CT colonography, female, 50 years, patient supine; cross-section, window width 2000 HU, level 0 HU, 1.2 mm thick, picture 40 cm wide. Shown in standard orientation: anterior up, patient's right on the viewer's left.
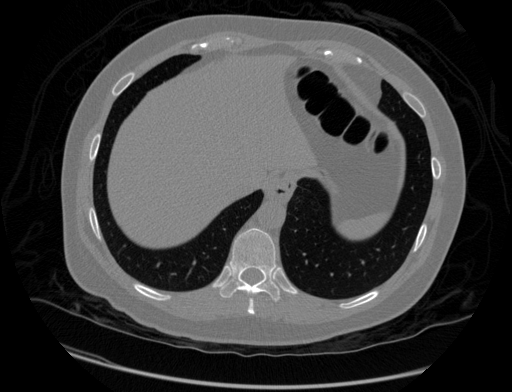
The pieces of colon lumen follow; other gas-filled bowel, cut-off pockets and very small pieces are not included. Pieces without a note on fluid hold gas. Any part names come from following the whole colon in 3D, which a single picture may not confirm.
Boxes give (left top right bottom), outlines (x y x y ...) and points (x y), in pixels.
The slice lies about 20 cm above the iliac crests. 3 separate pieces of colon lumen.
| Part | Side | Place | Width |
| --- | --- | --- | --- |
| transverse colon near the splenic flexure | on the patient's left | outline (315 71 327 77 327 83 335 87 338 96 346 101 354 112 338 135 330 134 323 128 319 117 325 110 316 114 309 112 306 108 308 99 299 95 299 82) | 2.2 cm |
| splenic flexure | on the patient's left | (344 117 369 143) | 1.4 cm |
| splenic flexure | on the patient's left | (375 135 386 151) | 0.8 cm |
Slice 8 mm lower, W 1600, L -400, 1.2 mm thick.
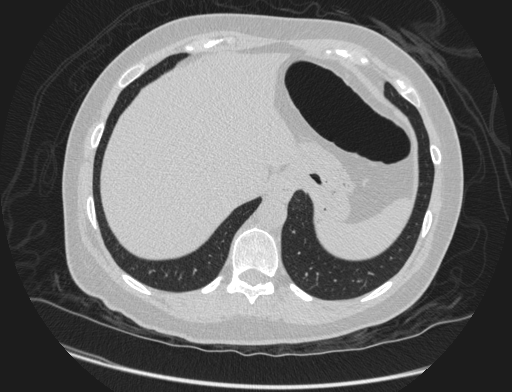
The open lumen of the colon shows in one place.
| Part | Side | Place | Width |
| --- | --- | --- | --- |
| splenic flexure running into the transverse colon | on the patient's left | outline (298 62 314 64 340 78 375 113 404 132 409 142 408 153 386 163 346 150 316 131 286 86 286 73) | 4.2 cm |
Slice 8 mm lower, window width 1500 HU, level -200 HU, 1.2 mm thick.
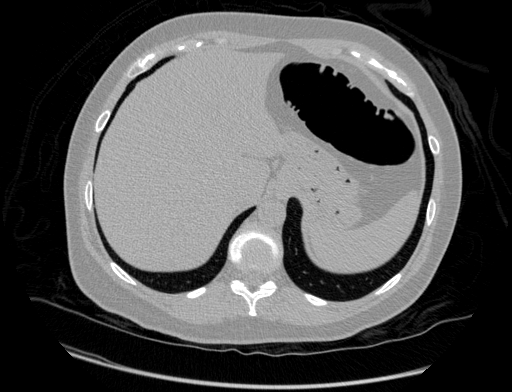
The open lumen of the colon shows in one place.
| Part | Side | Place | Width |
| --- | --- | --- | --- |
| splenic flexure running into the transverse colon | on the patient's left | outline (303 63 319 65 320 74 330 67 334 77 338 73 343 75 348 81 345 85 357 88 364 96 363 101 375 107 376 116 383 110 382 117 392 121 395 116 388 112 392 111 413 139 407 159 395 164 366 162 313 133 299 116 300 109 295 110 296 106 285 100 280 81 287 65) | 4.5 cm |